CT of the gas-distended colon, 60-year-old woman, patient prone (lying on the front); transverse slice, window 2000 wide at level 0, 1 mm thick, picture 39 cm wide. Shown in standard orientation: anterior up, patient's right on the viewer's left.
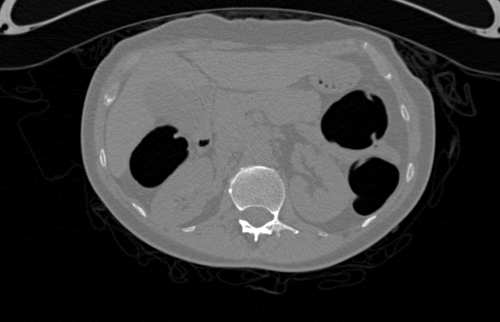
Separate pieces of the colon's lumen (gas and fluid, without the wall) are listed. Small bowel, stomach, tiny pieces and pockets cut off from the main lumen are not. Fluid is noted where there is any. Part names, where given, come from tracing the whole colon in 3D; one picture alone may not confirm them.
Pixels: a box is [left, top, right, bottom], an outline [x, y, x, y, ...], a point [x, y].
The slice lies about 12 cm above the iliac crests. Colon lumen: 3 pieces.
Right colic (hepatic) flexure, on the patient's right, at [130, 126, 187, 186]: 3.4 cm wide. Transverse colon near the left colic (splenic) flexure, on the patient's left, at [321, 91, 386, 148]: 3.7 cm wide. Descending colon near the left colic (splenic) flexure, on the patient's left, at [349, 158, 398, 214]: 3.2 cm wide.
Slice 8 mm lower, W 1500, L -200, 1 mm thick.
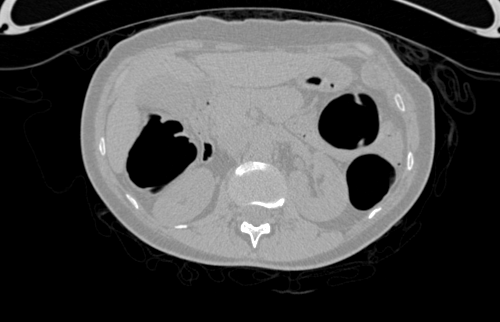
Colon lumen: 3 pieces.
Right colic (hepatic) flexure, on the patient's right, at outline [151, 115, 159, 116, 162, 124, 167, 121, 178, 122, 182, 129, 172, 135, 175, 138, 187, 138, 196, 150, 193, 160, 155, 191, 152, 190, 155, 186, 137, 185, 127, 170, 129, 152]: 4.2 cm wide. Transverse colon, on the patient's left, at [319, 94, 378, 148]: 3.6 cm wide. Descending colon near the left colic (splenic) flexure, on the patient's left, at [347, 154, 393, 209]: 3.3 cm wide.
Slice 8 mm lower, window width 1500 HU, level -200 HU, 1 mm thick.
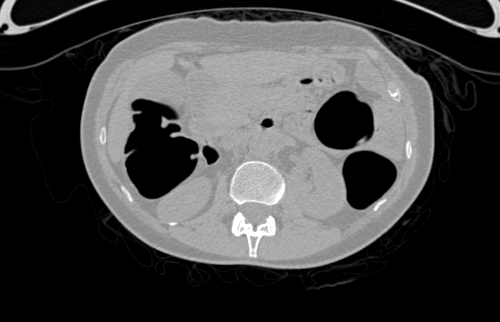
The open lumen of the colon shows in 3 places.
Right colic (hepatic) flexure, on the patient's right, at outline [140, 99, 171, 109, 175, 118, 161, 115, 160, 127, 177, 125, 179, 130, 168, 135, 189, 139, 197, 145, 197, 152, 189, 154, 191, 160, 196, 159, 191, 172, 164, 194, 152, 198, 139, 191, 126, 166, 126, 160, 135, 151, 132, 148, 125, 152, 128, 138, 136, 128, 133, 116, 142, 112, 135, 110, 132, 104]: 4.3 cm wide. Transverse colon, on the patient's left, at [315, 91, 372, 148]: 3.8 cm wide. Descending colon, on the patient's left, at [343, 151, 395, 208]: 3.6 cm wide.